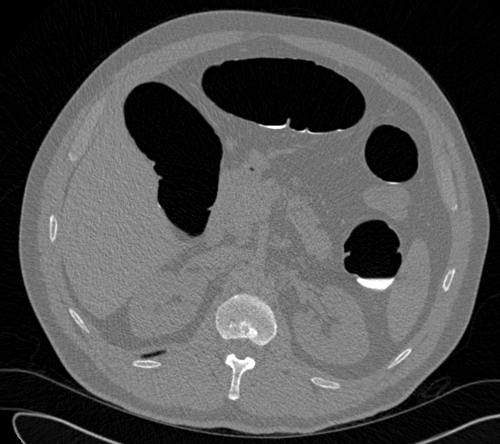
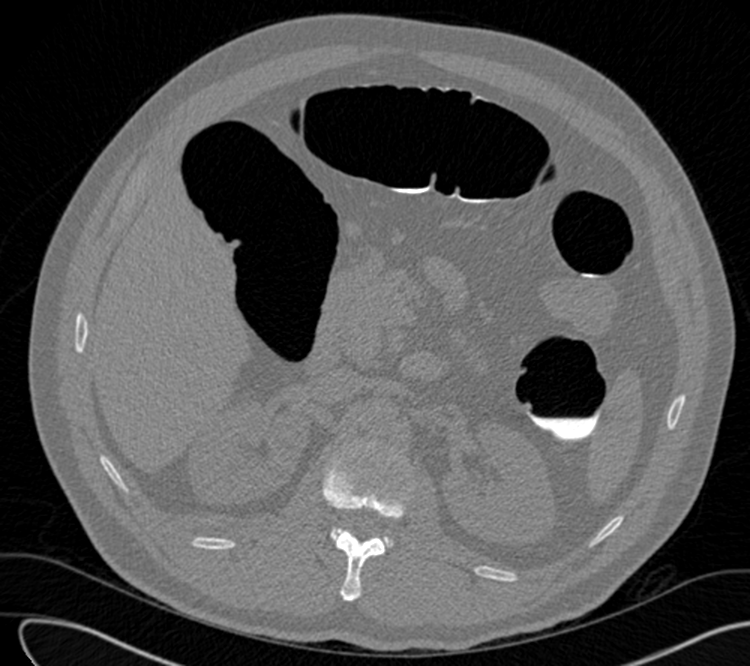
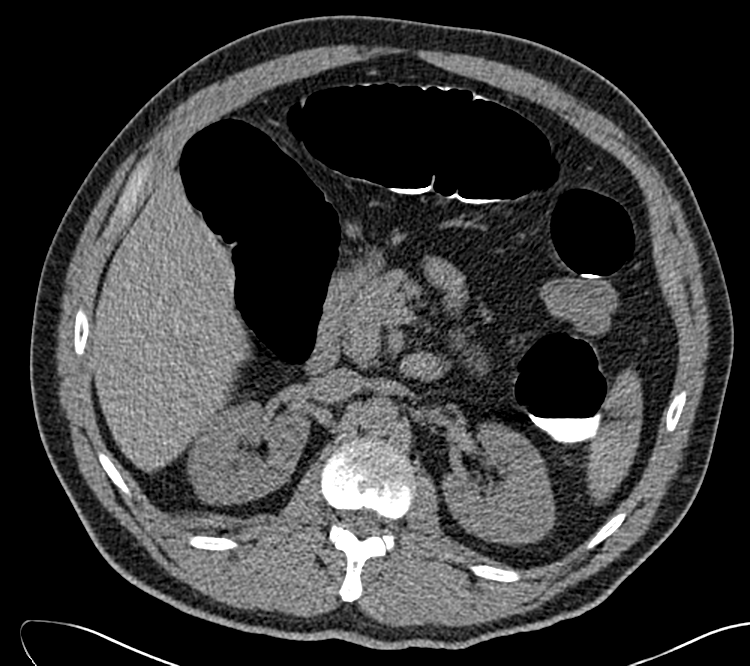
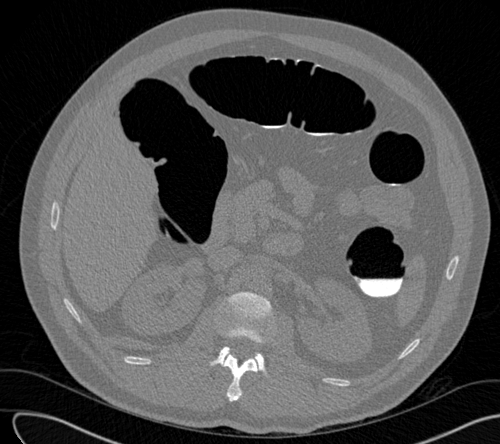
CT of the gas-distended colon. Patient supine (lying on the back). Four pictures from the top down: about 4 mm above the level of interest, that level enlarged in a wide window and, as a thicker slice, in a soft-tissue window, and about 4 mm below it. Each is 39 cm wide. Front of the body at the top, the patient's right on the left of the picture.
Height: about 10 cm above the iliac crests.
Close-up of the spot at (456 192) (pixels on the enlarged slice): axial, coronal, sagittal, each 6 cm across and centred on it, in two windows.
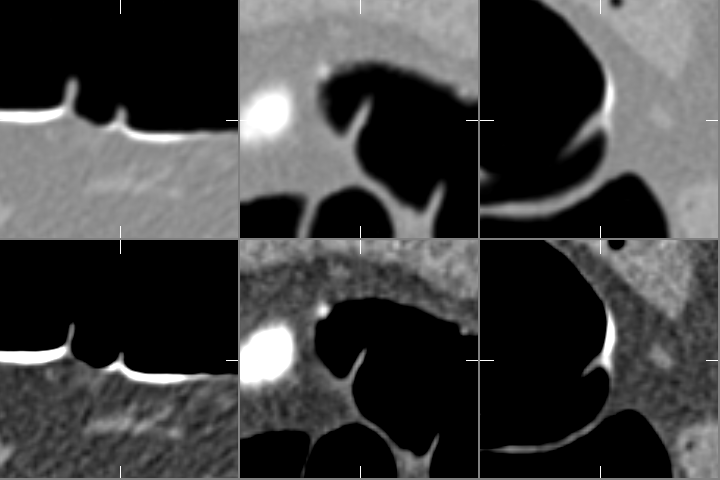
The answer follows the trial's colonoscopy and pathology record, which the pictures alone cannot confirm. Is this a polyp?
No polyp was recorded on CT colonography or optical colonoscopy, so a look-alike is likely.